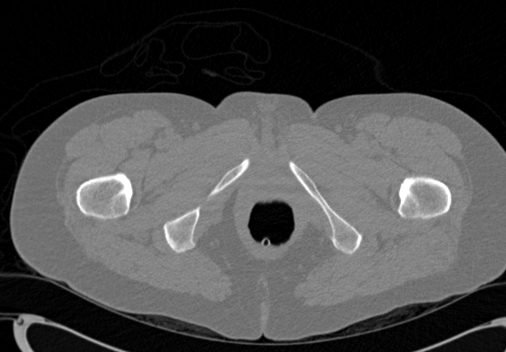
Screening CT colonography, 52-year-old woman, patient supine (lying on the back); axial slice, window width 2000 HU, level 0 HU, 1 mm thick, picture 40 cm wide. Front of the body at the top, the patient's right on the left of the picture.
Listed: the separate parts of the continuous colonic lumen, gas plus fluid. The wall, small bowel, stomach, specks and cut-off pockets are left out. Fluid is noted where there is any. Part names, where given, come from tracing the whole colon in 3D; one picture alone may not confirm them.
Positions are pixels; a box gives two corners and an outline is an SVG path.
Level: about 20 cm below the top of the iliac crests. Colon lumen: one piece.
1. Rectum, near the midline: x1=249 y1=202 x2=293 y2=244; 2.8 cm wide.